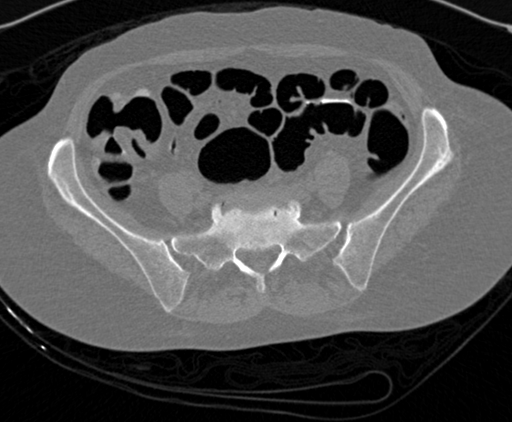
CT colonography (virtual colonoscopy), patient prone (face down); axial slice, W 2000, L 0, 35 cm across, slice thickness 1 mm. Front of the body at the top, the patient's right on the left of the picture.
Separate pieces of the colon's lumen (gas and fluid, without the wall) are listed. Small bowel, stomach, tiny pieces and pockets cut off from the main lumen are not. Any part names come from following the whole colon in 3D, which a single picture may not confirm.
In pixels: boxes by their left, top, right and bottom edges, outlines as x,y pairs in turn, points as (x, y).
The slice lies about 3 cm below the top of the iliac crests. The open lumen of the colon shows in 7 places.
1. Cecum, on the patient's right: outline (141,91,145,92,142,95,143,98,153,101,160,119,160,130,153,141,147,138,140,127,131,128,127,125,115,125,112,131,103,128,94,136,89,134,87,130,89,114,101,97,107,98,111,103,112,112,116,114,137,98); 2.0 cm wide; gas-filled; some tagged residue lies along the wall.
2. Upper cecum or lowest ascending colon, on the patient's right: (l=99, t=163, r=131, b=179); 1.1 cm wide; no fluid.
3. Upper cecum or lowest ascending colon, on the patient's right: (l=105, t=138, r=120, b=152); 0.7 cm wide; filled with gas.
4. Ascending colon, on the patient's right: (l=109, t=186, r=129, b=199); 0.8 cm wide; no fluid.
5. Sigmoid colon, near the midline: (l=198, t=128, r=269, b=182); 3.4 cm wide; gas only.
6. Sigmoid colon, on the patient's left: outline (322,99,346,99,355,117,359,112,364,116,360,131,355,135,348,130,335,133,329,130,323,120,320,123,322,133,309,126,307,132,313,137,304,139,309,144,303,150,302,162,294,169,282,169,275,159,273,142,284,128,286,118,300,117,310,104,315,107,321,105); 2.1 cm wide; fluid fills about 5%, contrast-tagged, about 810 HU, up to 4 mm deep, fluid at (l=321, t=99, r=348, b=104).
7. Sigmoid-descending junction, on the patient's left: (l=368, t=111, r=407, b=173); 2.6 cm wide; gas-filled, no fluid.